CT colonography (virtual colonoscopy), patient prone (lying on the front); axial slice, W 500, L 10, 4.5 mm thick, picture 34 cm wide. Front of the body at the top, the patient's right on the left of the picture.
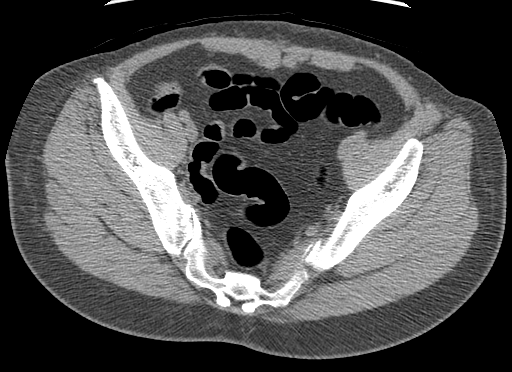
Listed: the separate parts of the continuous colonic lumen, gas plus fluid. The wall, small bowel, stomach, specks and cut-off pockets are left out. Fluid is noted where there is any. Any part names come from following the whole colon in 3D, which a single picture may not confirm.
Positions are pixels; a box gives two corners and an outline is an SVG path.
Level: about 8 cm below the top of the iliac crests. Colon lumen: 3 pieces.
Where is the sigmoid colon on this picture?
Near the midline, outline M226 156L237 161L234 167L237 172L248 169L261 170L275 180L287 202V210L280 219L260 223L254 219L251 211L266 204L267 201L263 197L249 196L244 191L233 193L219 186L214 177V168L219 160Z, 1.7 cm wide; on the patient's left, x1=329 y1=94 x2=375 y2=124, 1.4 cm wide.
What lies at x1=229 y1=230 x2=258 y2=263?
Upper rectum or lowest sigmoid colon, 1.5 cm wide.